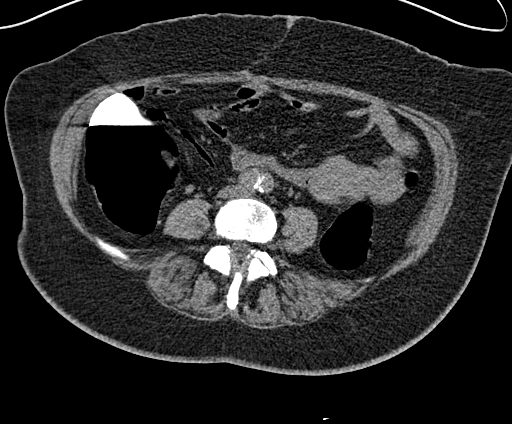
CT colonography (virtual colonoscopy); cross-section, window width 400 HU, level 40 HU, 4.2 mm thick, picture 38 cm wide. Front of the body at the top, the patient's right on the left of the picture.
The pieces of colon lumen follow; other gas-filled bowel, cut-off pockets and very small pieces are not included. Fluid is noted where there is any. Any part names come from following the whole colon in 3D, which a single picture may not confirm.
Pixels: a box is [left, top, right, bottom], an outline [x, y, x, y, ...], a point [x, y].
Patient prone (face down): fluid settles along the anterior wall.
The slice lies at the iliac crests. 2 separate pieces of colon lumen.
1. Cecum near the ascending colon, on the patient's right: [87, 94, 167, 232]; 5.2 cm wide; about 15% fluid, tagged (1060 HU), up to 26 mm deep, fluid at [90, 94, 150, 127].
2. Descending colon near the sigmoid colon, on the patient's left: [321, 207, 369, 267]; 2.7 cm wide.
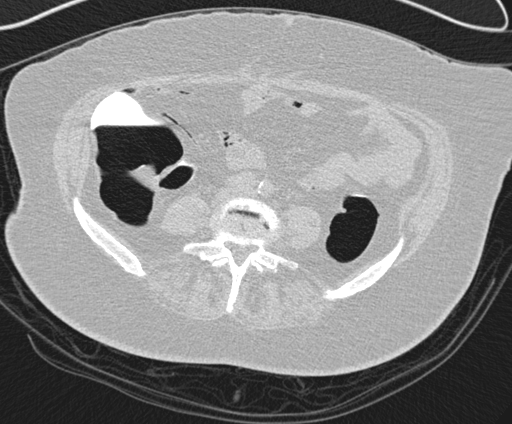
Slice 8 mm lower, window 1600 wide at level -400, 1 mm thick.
Colon lumen: 2 pieces.
1. Cecum near the ascending colon, on the patient's right: outline [116, 91, 134, 100, 147, 117, 161, 122, 182, 149, 179, 158, 158, 173, 153, 163, 142, 163, 125, 171, 127, 177, 152, 192, 151, 207, 141, 224, 122, 220, 100, 193, 104, 172, 97, 162, 99, 142, 92, 117, 97, 106]; 4.3 cm wide; fluid fills about 25%, tagged bright, near 1040 HU, up to 29 mm deep, fluid at [92, 91, 162, 129].
2. Sigmoid-descending junction, on the patient's left: [326, 197, 378, 261]; 3.0 cm wide.
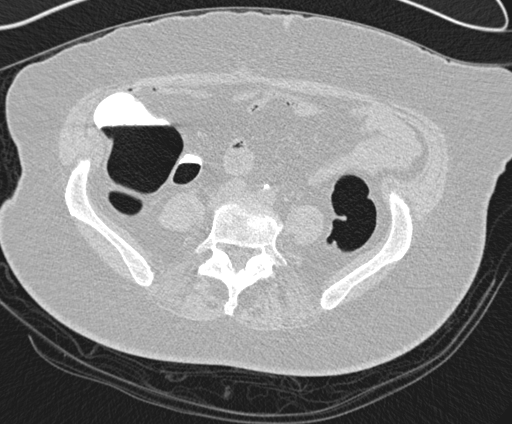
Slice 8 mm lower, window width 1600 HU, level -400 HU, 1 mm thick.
3 separate pieces of colon lumen.
1. Cecum, on the patient's right: [100, 92, 182, 192]; 4.8 cm wide; fluid fills about 30%, tagged (1020 HU), up to 28 mm deep, fluid at [100, 92, 170, 128].
2. Ascending colon near the cecum, on the patient's right: [109, 192, 141, 213]; 1.3 cm wide.
3. Sigmoid-descending junction, on the patient's left: [327, 176, 375, 250]; 2.5 cm wide.